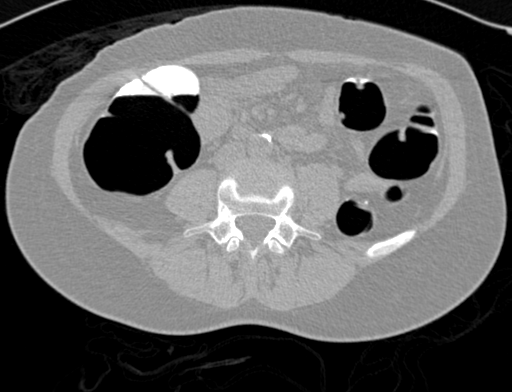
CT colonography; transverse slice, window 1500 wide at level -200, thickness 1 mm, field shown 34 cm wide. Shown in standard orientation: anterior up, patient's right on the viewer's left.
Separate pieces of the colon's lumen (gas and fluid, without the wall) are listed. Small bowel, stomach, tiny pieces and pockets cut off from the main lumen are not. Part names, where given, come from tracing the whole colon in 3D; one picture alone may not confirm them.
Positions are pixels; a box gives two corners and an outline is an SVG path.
The fluid lies against the anterior wall of the bowel, so the patient is prone (face down).
The slice lies at the top of the iliac crests. 6 separate pieces of colon lumen.
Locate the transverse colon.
On the patient's left, x1=339 y1=78 x2=384 y2=130, 2.7 cm wide, about 5% fluid, tagged bright, near 530 HU, up to 4 mm deep, fluid at x1=347 y1=78 x2=367 y2=83; on the patient's left, x1=369 y1=128 x2=436 y2=178, 2.6 cm wide, gas only; on the patient's left, x1=411 y1=116 x2=432 y2=125, 0.5 cm wide, gas-filled, no fluid.
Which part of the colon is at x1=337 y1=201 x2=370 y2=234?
Sigmoid colon, 1.8 cm wide, no fluid.
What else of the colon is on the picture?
Ascending colon near the cecum, on the patient's right, x1=84 y1=65 x2=199 y2=194, 5.0 cm wide, 20% of it is fluid, tagged (740 HU), up to 23 mm deep, fluid at x1=115 y1=65 x2=199 y2=99.
Descending colon near the sigmoid colon, on the patient's left, x1=387 y1=187 x2=401 y2=200, 0.8 cm wide, filled with gas.